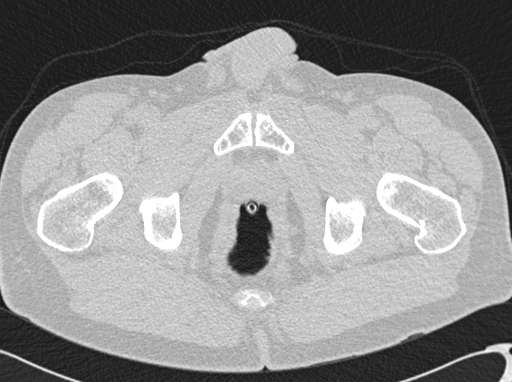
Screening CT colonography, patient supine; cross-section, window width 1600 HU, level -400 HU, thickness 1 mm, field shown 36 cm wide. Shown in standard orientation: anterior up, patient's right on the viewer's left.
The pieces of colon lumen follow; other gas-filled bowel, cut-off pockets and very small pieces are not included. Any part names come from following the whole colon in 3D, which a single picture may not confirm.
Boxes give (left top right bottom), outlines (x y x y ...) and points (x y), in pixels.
Height: about 18 cm below the top of the iliac crests. Colon lumen: one piece.
Rectum, near the midline, at (229 205 270 273): 2.1 cm wide, no fluid.
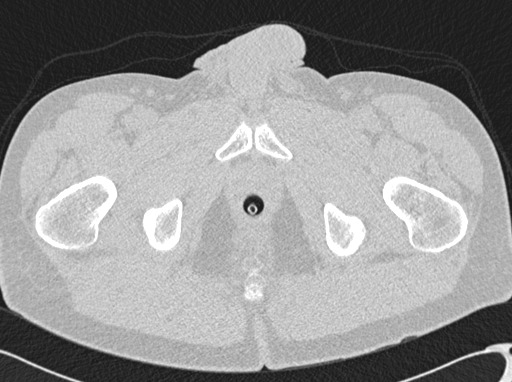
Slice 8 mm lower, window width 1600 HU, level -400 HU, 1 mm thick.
One piece of colon lumen.
Rectum, near the midline, at (244 196 262 213): 0.5 cm wide, gas-filled, no fluid.
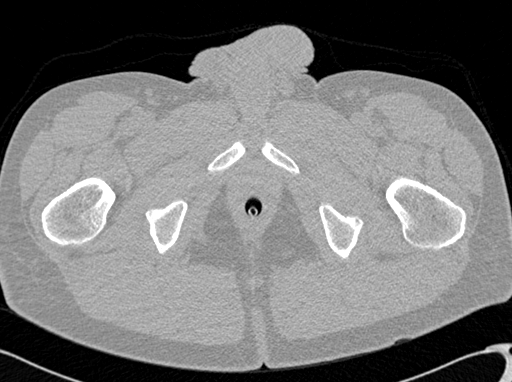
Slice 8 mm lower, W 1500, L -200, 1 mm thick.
One piece of colon lumen.
Rectum, near the midline, at (246 199 260 213): 0.5 cm wide, filled with gas.